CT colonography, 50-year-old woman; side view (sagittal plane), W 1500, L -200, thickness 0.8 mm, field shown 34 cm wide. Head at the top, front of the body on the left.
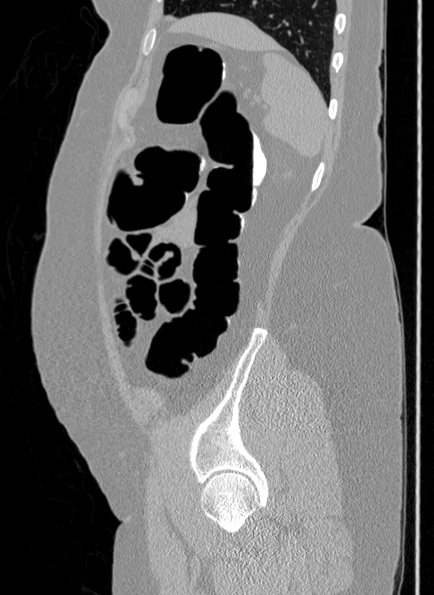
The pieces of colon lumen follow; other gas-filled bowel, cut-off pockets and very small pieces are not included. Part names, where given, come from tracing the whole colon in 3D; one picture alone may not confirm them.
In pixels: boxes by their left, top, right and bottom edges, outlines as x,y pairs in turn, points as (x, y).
Position: supine (lying on the back), as the fluid layers on the back side.
The plane lies 9 cm left of the midline. Colon lumen: 3 pieces.
Transverse colon at outline (155,146,166,152,190,152,202,160,196,183,191,191,182,192,182,206,163,222,122,229,108,216,114,182,123,173,134,186,142,185,144,179,137,175,142,172,136,168,135,160,146,148): 3.6 cm wide, under 5% fluid, contrast-tagged, about 460 HU, up to 4 mm deep, fluid at (l=199, t=160, r=203, b=168). Descending colon near the sigmoid colon at outline (223,92,233,96,238,107,235,112,258,138,265,172,255,185,254,203,244,211,231,211,239,218,238,235,227,240,236,247,236,277,232,280,238,284,235,310,223,316,226,327,217,335,214,347,199,356,192,351,190,362,181,357,186,371,170,377,149,369,146,362,153,338,162,325,196,308,198,285,193,276,194,263,206,246,195,242,199,198,211,188,207,179,212,170,234,167,210,156,200,123,209,105): 3.5 cm wide, about 5% fluid, tagged (910 HU), up to 13 mm deep, fluid at (l=250, t=130, r=266, b=204). Left colic (splenic) flexure running into the transverse colon at (l=157, t=45, r=221, b=123): 4.2 cm wide, gas, with bright residue at its wall.